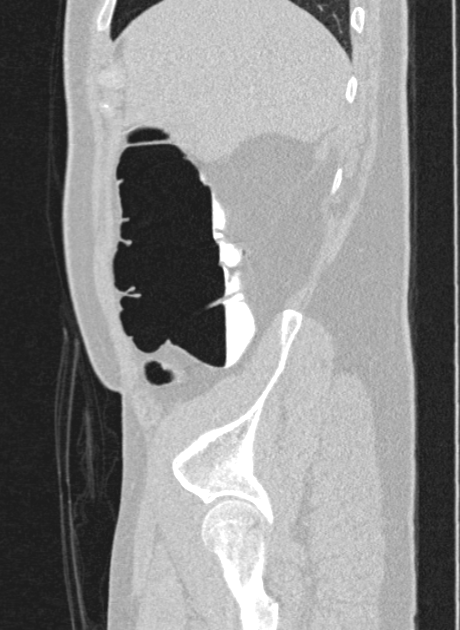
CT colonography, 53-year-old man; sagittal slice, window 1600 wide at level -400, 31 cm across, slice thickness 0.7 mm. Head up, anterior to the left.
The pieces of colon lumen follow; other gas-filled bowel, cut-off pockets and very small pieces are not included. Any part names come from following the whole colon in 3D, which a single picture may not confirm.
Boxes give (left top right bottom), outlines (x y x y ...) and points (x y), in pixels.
Patient supine (lying on the back): fluid settles along the posterior wall.
The plane lies 10 cm right of the midline. Colon lumen: 2 pieces.
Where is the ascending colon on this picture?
Stretch from the ascending colon to the cecum, (114 144 254 366), 6.5 cm wide, 15% of it is fluid, tagged (630 HU), up to 22 mm deep, fluid at (198 175 204 183), outline (211 192 214 193 215 200 223 211 225 221 224 227 216 230 222 235 217 238 219 241 224 241 227 245 232 245 240 254 239 261 231 264 227 268 227 272 229 275 238 278 243 296 222 296 224 293 224 276 221 267 224 263 219 261 219 247 212 236) and (222 302 254 366); (128 129 166 142), 0.8 cm wide, filled with gas.